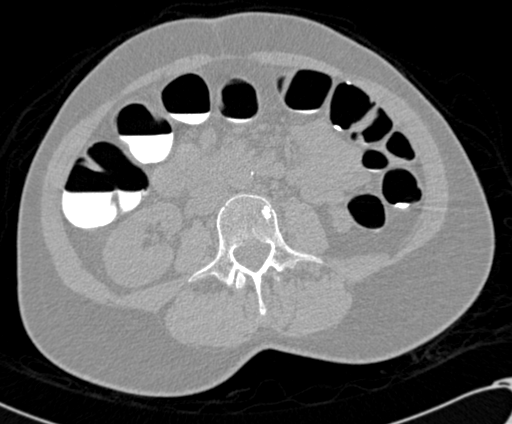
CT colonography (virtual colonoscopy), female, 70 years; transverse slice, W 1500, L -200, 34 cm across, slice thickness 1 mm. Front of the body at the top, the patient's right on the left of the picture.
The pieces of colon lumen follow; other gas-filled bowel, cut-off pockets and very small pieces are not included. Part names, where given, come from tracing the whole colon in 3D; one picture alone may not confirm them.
Pixels: a box is [left, top, right, bottom], an outline [x, y, x, y, ...], a point [x, y].
The fluid lies against the back wall of the bowel, so the patient is supine.
Height: about 2 cm above the top of the iliac crests. 12 separate pieces of colon lumen.
| Part | Side | Place | Width | Content |
| --- | --- | --- | --- | --- |
| ascending colon | on the patient's right | outline [101, 142, 116, 147, 140, 169, 146, 177, 146, 193, 134, 208, 123, 213, 115, 194, 111, 199, 114, 217, 107, 224, 83, 228, 72, 224, 65, 216, 63, 194, 78, 159, 82, 159, 79, 165, 91, 171, 106, 171, 88, 152] | 3.3 cm | fluid fills about 50%, tagged bright, near 750 HU, up to 27 mm deep, fluid at [63, 188, 146, 228] |
| transverse colon near the right colic (hepatic) flexure | on the patient's right | [117, 104, 172, 162] | 2.7 cm | about 50% fluid, contrast-tagged, about 960 HU, up to 20 mm deep, fluid at [120, 132, 172, 162] |
| transverse colon | on the patient's right | [162, 74, 209, 112] | 2.5 cm | gas-filled, no fluid |
| transverse colon | on the patient's right | [171, 113, 208, 123] | 0.6 cm | fluid-filled, almost no gas, contrast-tagged, about 1040 HU |
| transverse colon | near the midline | [222, 82, 256, 117] | 2.1 cm | gas-filled, no fluid |
| transverse colon | on the patient's left | [285, 70, 330, 113] | 2.4 cm | 5% of it is fluid, tagged (450 HU), up to 4 mm deep, fluid at [293, 108, 316, 113] |
| transverse colon | on the patient's left | [331, 83, 373, 128] | 2.3 cm | gas, with bright residue at its wall |
| sigmoid colon near the descending colon | on the patient's left | [348, 195, 384, 227] | 2.0 cm | no fluid |
| transverse colon | on the patient's left | outline [379, 109, 381, 109, 390, 120, 391, 126, 389, 130, 379, 139, 366, 141, 362, 132, 371, 126, 379, 116] | 1.1 cm | gas only |
| descending colon near the sigmoid colon | on the patient's left | [362, 150, 387, 168] | 1.1 cm | gas-filled, no fluid |
| sigmoid-descending junction | on the patient's left | [383, 170, 420, 203] | 2.1 cm | gas, with bright residue at its wall |
| descending colon | on the patient's left | [387, 132, 413, 158] | 1.3 cm | filled with gas |